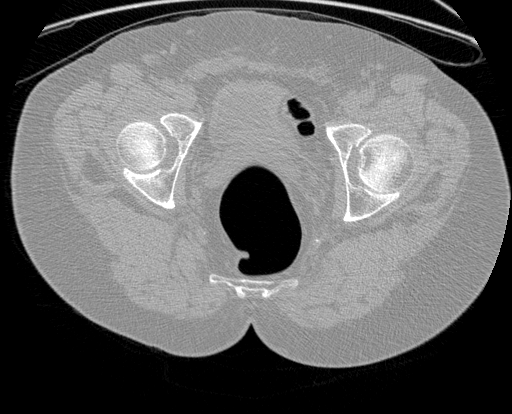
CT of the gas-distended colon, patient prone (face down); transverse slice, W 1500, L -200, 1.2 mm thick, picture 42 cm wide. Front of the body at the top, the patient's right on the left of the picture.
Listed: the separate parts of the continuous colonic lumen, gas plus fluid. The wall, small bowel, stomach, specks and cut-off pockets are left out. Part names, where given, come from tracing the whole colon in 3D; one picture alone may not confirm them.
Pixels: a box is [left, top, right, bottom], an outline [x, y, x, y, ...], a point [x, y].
Level: about 15 cm below the top of the iliac crests. Colon lumen: 3 pieces.
| Part | Side | Place | Width | Content |
| --- | --- | --- | --- | --- |
| rectum near the sigmoid colon | near the midline | [220, 167, 300, 274] | 5.8 cm | filled with gas |
| sigmoid colon | on the patient's left | outline [293, 99, 298, 103, 299, 108, 305, 110, 308, 113, 308, 116, 297, 118, 292, 114, 293, 112, 290, 109, 288, 102] | 0.8 cm | no fluid |
| sigmoid colon | on the patient's left | [298, 122, 313, 134] | 1.1 cm | filled with gas |